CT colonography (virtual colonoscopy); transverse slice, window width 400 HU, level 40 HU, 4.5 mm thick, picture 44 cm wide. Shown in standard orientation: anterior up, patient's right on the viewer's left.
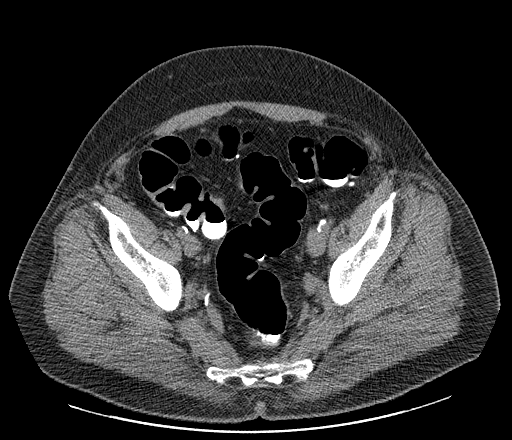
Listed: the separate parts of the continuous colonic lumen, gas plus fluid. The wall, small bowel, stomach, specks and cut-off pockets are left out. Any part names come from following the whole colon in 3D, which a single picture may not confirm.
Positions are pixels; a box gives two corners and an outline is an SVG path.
Patient supine (lying on the back): fluid settles along the back wall.
Height: about 11 cm below the iliac crests. 8 separate pieces of colon lumen.
1. Loop of colon, on the patient's right: x1=140 y1=152 x2=176 y2=190; 2.5 cm wide; no fluid.
2. Loop of colon, on the patient's right: outline M165 138H177L182 141L188 151V158L185 161L180 162L155 146L156 142Z; 1.6 cm wide; no fluid.
3. Loop of colon, on the patient's right: outline M187 177L193 179L199 187L196 200L204 203L207 196V200L220 211L225 222V231L221 236L210 238L205 234V221L208 216L206 208L202 209L197 215L198 218L200 217V227L193 229L186 221L194 204L192 200H187L179 206L177 208L179 213L174 215L169 214L165 202L157 198L169 189L172 193L176 192L179 180Z; 1.9 cm wide; fluid fills about 30%, tagged (1010 HU), up to 17 mm deep, fluid at x1=167 y1=210 x2=179 y2=215, x1=186 y1=216 x2=200 y2=229 and x1=205 y1=219 x2=225 y2=238.
4. Loop of colon, on the patient's right: x1=199 y1=142 x2=208 y2=152; 0.8 cm wide; no fluid.
5. Loop of colon, across the midline: outline M253 154L276 160L289 181L288 186L297 189L305 200L304 212L295 219L299 228L291 244L274 255L265 251L259 257L246 250L241 253L256 264L244 276L247 282L259 272L271 274L278 282L284 320L276 341L265 337L264 325L249 323L240 316L234 303L222 293L218 280L217 259L227 235L243 225L251 228L255 219L267 227L273 224L260 211L276 194L268 193L257 200L261 186L255 183L250 190L245 186L241 164Z; 3.7 cm wide; a little fluid, tagged (610 HU), up to 9 mm deep, fluid at x1=263 y1=331 x2=280 y2=341.
6. Loop of colon, on the patient's right: outline M228 127L232 132L235 129L237 136L234 143L231 146L232 152L228 154L226 152L228 144L226 143L225 136L222 135L221 131L222 129L224 134Z; 1.0 cm wide; gas-filled, no fluid.
7. Loop of colon, on the patient's left: outline M293 139H298L308 143L302 145L300 147V150L304 155L308 154L311 151L308 157L312 166L313 175L309 181L304 182L300 180V171L297 168V162L291 159V151L289 146Z; 1.3 cm wide; gas-filled, no fluid.
8. Loop of colon, on the patient's left: outline M335 137L346 139L365 155L361 168L359 170L356 165H351L344 173L347 180L336 186L325 182L320 170L327 158L326 146Z; 2.5 cm wide; 10% of it is fluid, contrast-tagged, about 1030 HU, up to 9 mm deep, fluid at x1=323 y1=176 x2=347 y2=186.